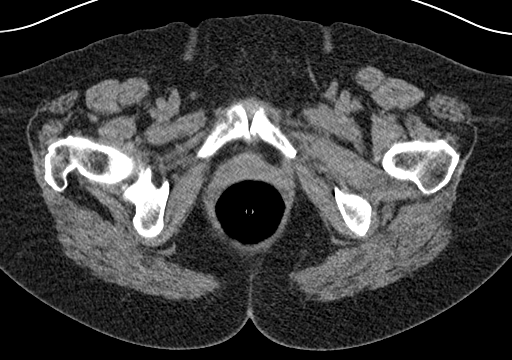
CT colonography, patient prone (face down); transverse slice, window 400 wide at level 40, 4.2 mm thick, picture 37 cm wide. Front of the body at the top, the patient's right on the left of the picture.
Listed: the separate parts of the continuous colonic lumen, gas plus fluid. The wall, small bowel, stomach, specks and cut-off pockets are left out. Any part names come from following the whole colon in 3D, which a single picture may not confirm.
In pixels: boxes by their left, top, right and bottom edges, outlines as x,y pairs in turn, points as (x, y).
Level: about 16 cm below the iliac crests. One piece of colon lumen.
1. Rectum, near the midline: (l=218, t=184, r=281, b=239); 3.8 cm wide; gas-filled, no fluid.